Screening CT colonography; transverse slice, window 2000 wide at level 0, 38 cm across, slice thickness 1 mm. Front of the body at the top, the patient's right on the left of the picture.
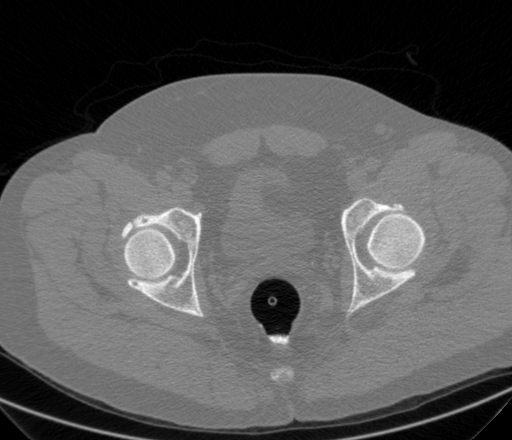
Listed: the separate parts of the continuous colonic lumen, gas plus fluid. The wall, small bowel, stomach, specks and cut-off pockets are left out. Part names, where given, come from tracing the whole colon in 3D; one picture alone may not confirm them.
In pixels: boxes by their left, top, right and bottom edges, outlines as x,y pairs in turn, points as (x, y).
Patient supine: fluid settles along the back wall.
Height: about 14 cm below the top of the iliac crests. The open lumen of the colon shows in one place.
1. Rectum, near the midline: outline (274,280,288,284,295,291,299,303,297,311,289,323,286,343,273,342,268,336,269,331,252,309,251,301,258,286,266,281,273,282); 3.4 cm wide; about 10% fluid, tagged bright, near 620 HU, up to 10 mm deep, fluid at (l=268, t=330, r=288, b=343).